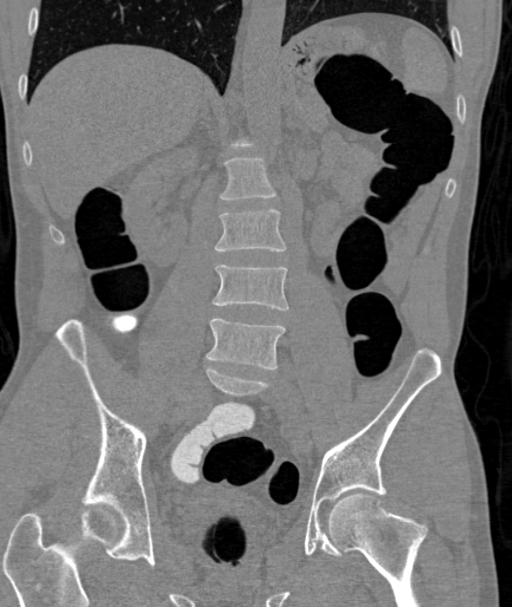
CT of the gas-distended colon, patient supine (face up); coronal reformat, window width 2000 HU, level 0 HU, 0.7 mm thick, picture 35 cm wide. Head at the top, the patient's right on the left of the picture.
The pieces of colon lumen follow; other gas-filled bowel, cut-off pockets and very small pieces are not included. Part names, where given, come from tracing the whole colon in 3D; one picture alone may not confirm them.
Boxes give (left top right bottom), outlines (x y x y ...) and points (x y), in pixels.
9 separate pieces of colon lumen.
1. Ascending colon, on the patient's right: (76 188 136 268); 3.1 cm wide; gas only.
2. Ascending colon, on the patient's right: (92 265 147 310); 2.9 cm wide; almost all gas.
3. Ascending colon near the cecum, on the patient's right: (112 315 135 331); 1.2 cm wide; filled with fluid, contrast-tagged, about 1520 HU.
4. Upper rectum or lowest sigmoid colon, near the midline: (203 437 272 484); 3.0 cm wide; gas only.
5. Rectum, near the midline: (206 521 244 561); 2.0 cm wide; no fluid.
6. Sigmoid colon, near the midline: (270 462 298 503); 1.9 cm wide; filled with gas.
7. Descending colon, on the patient's left: outline (334 56 363 56 376 61 391 74 391 80 399 81 405 94 430 100 451 125 452 147 446 167 431 180 418 184 386 222 369 214 366 203 372 196 381 196 371 189 375 176 383 168 398 168 383 157 392 143 382 140 389 128 366 132 349 127 334 116 315 83 326 61); 4.5 cm wide; gas-filled, no fluid.
8. Descending colon, on the patient's left: (337 217 385 288); 3.3 cm wide; no fluid.
9. Sigmoid-descending junction, on the patient's left: (346 293 400 376); 2.8 cm wide; filled with gas.